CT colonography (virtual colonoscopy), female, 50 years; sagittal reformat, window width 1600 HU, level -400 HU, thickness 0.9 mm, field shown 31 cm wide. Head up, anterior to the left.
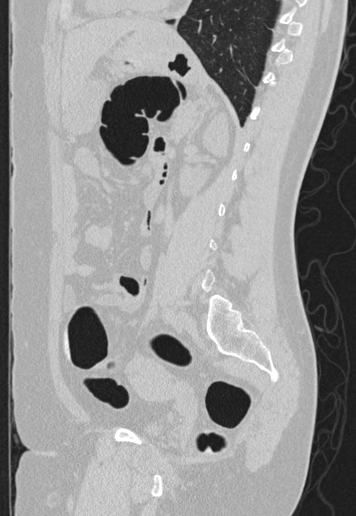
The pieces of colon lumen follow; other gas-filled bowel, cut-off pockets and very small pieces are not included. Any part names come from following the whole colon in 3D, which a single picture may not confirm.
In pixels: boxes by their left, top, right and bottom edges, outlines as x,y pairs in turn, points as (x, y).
Position: prone (face down), as the fluid layers on the anterior side.
The plane lies 3 cm left of the midline. The open lumen of the colon shows in 6 places.
| Part | Place | Width | Content |
| --- | --- | --- | --- |
| sigmoid colon | (l=64, t=308, r=107, b=368) | 3.6 cm | 5% of it is fluid, tagged (270 HU), up to 6 mm deep, fluid at (l=64, t=333, r=70, b=355) |
| sigmoid colon | (l=85, t=379, r=127, b=407) | 1.9 cm | filled with gas |
| transverse colon | outline (140,76,168,77,176,88,178,104,164,120,157,118,160,109,152,116,146,115,144,108,140,109,141,113,133,115,145,118,147,131,141,135,147,137,147,143,140,156,129,156,133,162,124,164,109,150,101,136,100,127,107,127,102,122,102,111,105,102,112,100,111,94,117,86) | 3.3 cm | filled with gas |
| sigmoid colon | outline (162,335,169,336,177,340,188,351,190,359,186,364,180,365,159,356,152,347,152,341,153,339) | 2.0 cm | no fluid |
| rectum | (l=197, t=433, r=223, b=450) | 1.2 cm | filled with gas |
| upper rectum or lowest sigmoid colon | (l=206, t=381, r=249, b=427) | 3.5 cm | no fluid |